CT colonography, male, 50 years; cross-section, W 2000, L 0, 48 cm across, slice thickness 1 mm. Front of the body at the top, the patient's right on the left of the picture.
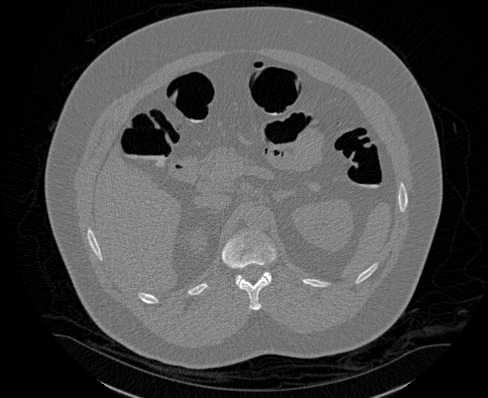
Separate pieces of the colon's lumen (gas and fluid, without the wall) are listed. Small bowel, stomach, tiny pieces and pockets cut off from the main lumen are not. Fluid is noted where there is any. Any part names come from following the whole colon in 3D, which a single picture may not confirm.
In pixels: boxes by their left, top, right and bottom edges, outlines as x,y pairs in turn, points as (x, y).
The fluid lies against the back wall of the bowel, so the patient is supine (lying on the back).
The slice lies about 12 cm above the iliac crests. Colon lumen: 4 pieces.
1. Right colic (hepatic) flexure running into the ascending colon, on the patient's right: outline (152,110,160,112,178,135,178,139,174,142,169,132,163,130,165,142,170,151,161,164,153,159,127,156,121,142,125,130,133,127,132,120,137,115,145,114,155,129,162,128,155,117,151,115,150,111); 3.4 cm wide; fluid fills about 10%, tagged bright, near 230 HU, up to 11 mm deep, fluid at (l=127, t=154, r=166, b=164).
2. Transverse colon near the right colic (hepatic) flexure, on the patient's right: (l=167, t=72, r=213, b=118); 3.4 cm wide; gas, with bright residue at its wall.
3. Transverse colon, near the midline: (l=250, t=67, r=297, b=112); 4.0 cm wide.
4. Descending colon, on the patient's left: outline (358,128,362,128,366,132,358,135,357,139,369,139,362,146,368,149,374,145,376,148,381,176,378,185,374,187,361,186,349,176,348,171,352,166,355,169,359,167,359,163,353,160,356,151,352,150,347,157,343,153,343,149,335,147,337,139,345,133); 2.4 cm wide; under 5% fluid, tagged (290 HU), up to 5 mm deep, fluid at (l=360, t=183, r=372, b=187).